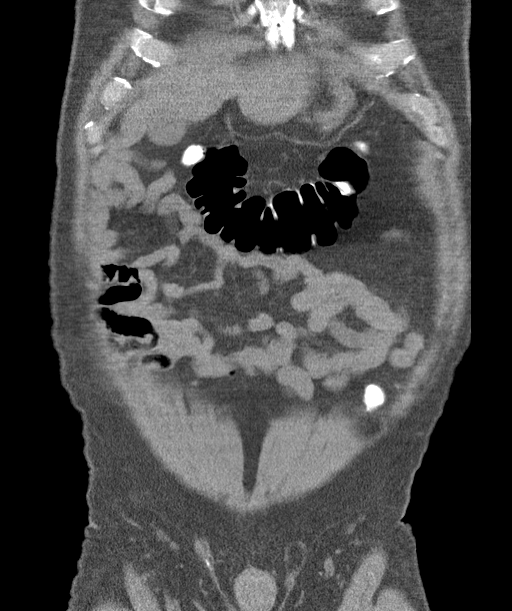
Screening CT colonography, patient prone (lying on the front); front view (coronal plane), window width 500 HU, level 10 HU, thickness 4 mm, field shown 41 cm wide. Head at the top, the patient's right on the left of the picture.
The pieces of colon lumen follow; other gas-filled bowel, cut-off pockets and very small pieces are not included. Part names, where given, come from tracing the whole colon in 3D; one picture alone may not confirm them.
Pixels: a box is [left, top, right, bottom], an outline [x, y, x, y, ...], a point [x, y].
Colon lumen: 2 pieces.
1. Transverse colon, across the midline: outline [226, 148, 245, 162, 243, 173, 233, 175, 244, 183, 230, 188, 233, 196, 244, 197, 232, 209, 240, 211, 259, 198, 259, 221, 278, 194, 298, 191, 302, 199, 304, 185, 325, 202, 317, 184, 328, 195, 328, 185, 339, 187, 321, 174, 323, 162, 335, 150, 351, 152, 363, 162, 365, 175, 349, 198, 347, 224, 334, 219, 331, 242, 314, 236, 298, 256, 268, 253, 258, 244, 243, 250, 235, 236, 222, 235, 223, 224, 208, 231, 212, 214, 196, 204, 205, 195, 193, 196, 187, 187, 195, 167]; 4.3 cm wide; a little fluid, tagged (440 HU), fluid at [336, 178, 359, 197].
2. Sigmoid colon, on the patient's left: [366, 385, 382, 405]; 1.3 cm wide; fluid-filled, almost no gas, contrast-tagged, about 800 HU.